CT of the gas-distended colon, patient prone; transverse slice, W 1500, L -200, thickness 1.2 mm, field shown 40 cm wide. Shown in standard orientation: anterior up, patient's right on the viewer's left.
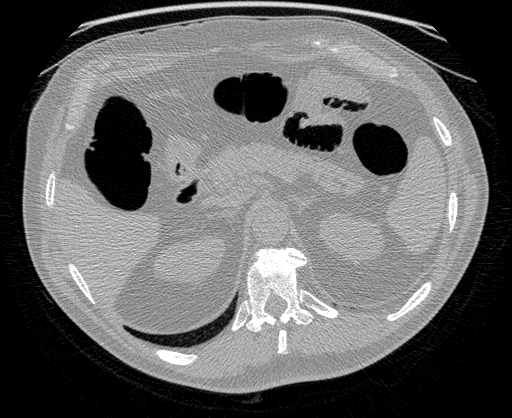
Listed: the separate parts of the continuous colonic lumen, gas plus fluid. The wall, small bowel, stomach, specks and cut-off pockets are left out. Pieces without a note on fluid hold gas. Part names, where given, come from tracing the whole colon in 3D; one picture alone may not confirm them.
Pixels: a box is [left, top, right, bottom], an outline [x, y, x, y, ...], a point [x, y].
Height: about 15 cm above the iliac crests. 3 separate pieces of colon lumen.
Hepatic flexure, on the patient's right, at [85, 97, 151, 209]: 4.2 cm wide. Transverse colon, near the midline, at [214, 73, 286, 121]: 3.3 cm wide. Descending colon near the splenic flexure, on the patient's left, at [353, 123, 407, 174]: 3.5 cm wide.